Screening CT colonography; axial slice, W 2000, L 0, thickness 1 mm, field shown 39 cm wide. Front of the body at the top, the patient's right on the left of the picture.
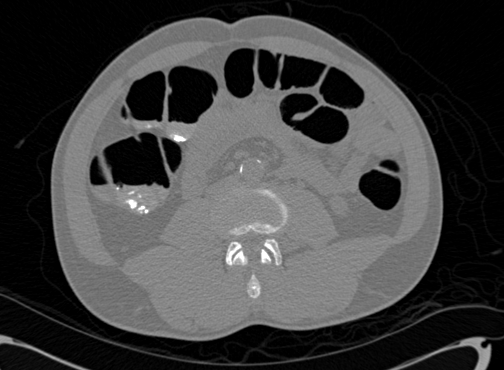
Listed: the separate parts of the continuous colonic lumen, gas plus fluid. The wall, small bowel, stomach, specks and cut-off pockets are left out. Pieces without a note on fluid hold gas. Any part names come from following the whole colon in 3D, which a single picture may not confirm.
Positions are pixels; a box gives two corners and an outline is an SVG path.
Position: supine, as the fluid layers on the back side.
Height: about 2 cm above the top of the iliac crests. The open lumen of the colon shows in 6 places.
| Part | Side | Place | Width | Content |
| --- | --- | --- | --- | --- |
| ascending colon | on the patient's right | x1=90 y1=133 x2=168 y2=215 | 4.3 cm | about 40% fluid, near 140 HU, up to 28 mm deep, fluid at x1=91 y1=180 x2=168 y2=215 |
| transverse colon | on the patient's right | x1=126 y1=71 x2=164 y2=125 | 2.8 cm | about 10% fluid, near 150 HU, up to 7 mm deep, fluid at x1=132 y1=117 x2=155 y2=125 |
| ascending colon | on the patient's right | outline M163 139H167L175 143L180 150V160L173 171L167 160L166 151L164 149V145L162 142Z | 1.2 cm | gas |
| transverse colon | on the patient's right | x1=168 y1=67 x2=216 y2=139 | 3.1 cm | fluid fills about 15%, about 190 HU, up to 16 mm deep, fluid at x1=170 y1=119 x2=198 y2=139 |
| descending colon | on the patient's left | x1=359 y1=170 x2=399 y2=209 | 2.5 cm | gas |
| descending colon | on the patient's left | x1=381 y1=160 x2=397 y2=170 | 0.6 cm | gas |
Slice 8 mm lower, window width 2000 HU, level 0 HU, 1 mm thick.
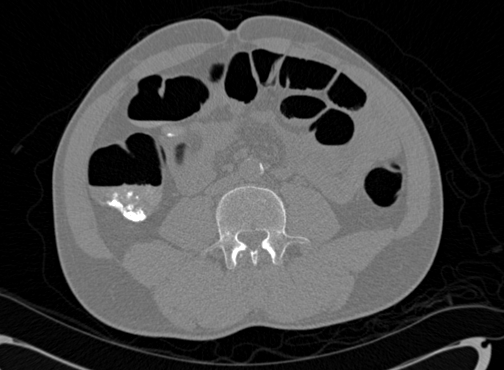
Colon lumen: 3 pieces.
| Part | Side | Place | Width | Content |
| --- | --- | --- | --- | --- |
| ascending colon | on the patient's right | x1=89 y1=133 x2=162 y2=222 | 4.7 cm | 40% of it is fluid, contrast-tagged, about 200 HU, up to 32 mm deep, fluid at x1=89 y1=182 x2=162 y2=222 |
| transverse colon | on the patient's right | x1=128 y1=75 x2=207 y2=139 | 2.8 cm | about 20% fluid, about 120 HU, up to 17 mm deep, fluid at x1=130 y1=118 x2=187 y2=139 |
| descending colon | on the patient's left | x1=365 y1=168 x2=401 y2=206 | 2.5 cm | gas |
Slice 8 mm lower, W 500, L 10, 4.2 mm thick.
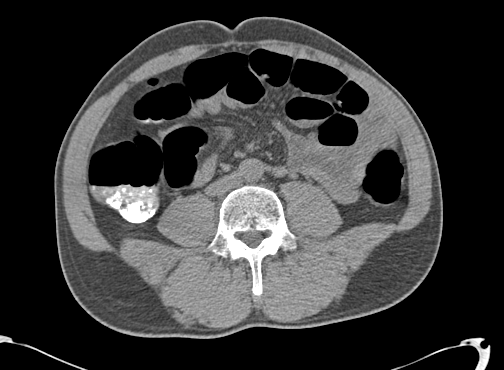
The open lumen of the colon shows in 4 places.
| Part | Side | Place | Width | Content |
| --- | --- | --- | --- | --- |
| ascending colon | on the patient's right | x1=90 y1=142 x2=156 y2=221 | 4.5 cm | fluid fills about 50%, tagged bright, near 250 HU, up to 31 mm deep, fluid at x1=90 y1=182 x2=156 y2=221 |
| transverse colon | on the patient's right | x1=137 y1=86 x2=189 y2=118 | 2.3 cm | gas |
| ascending colon | on the patient's right | outline M139 138H146L153 142L157 147L160 154V165L158 168L155 167L138 144L137 140Z | 1.1 cm | gas |
| descending colon near the sigmoid colon | on the patient's left | outline M383 153H391L396 158V160L386 162L384 164L385 166L392 168L399 165L401 167L398 183L389 192L395 195L388 201L377 199L371 191L367 190L365 187V182H367L371 189L379 179L380 176L368 172V168L369 165Z | 1.5 cm | gas |